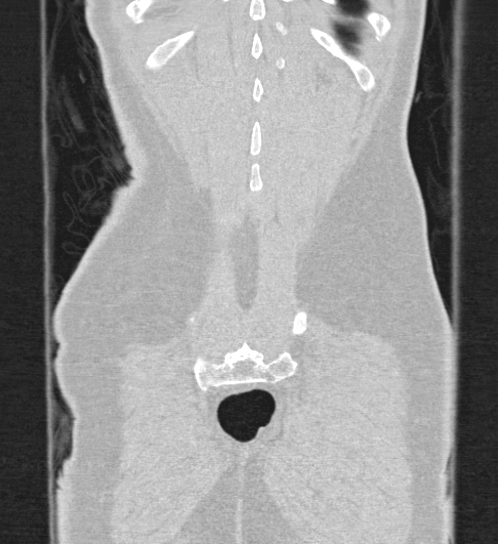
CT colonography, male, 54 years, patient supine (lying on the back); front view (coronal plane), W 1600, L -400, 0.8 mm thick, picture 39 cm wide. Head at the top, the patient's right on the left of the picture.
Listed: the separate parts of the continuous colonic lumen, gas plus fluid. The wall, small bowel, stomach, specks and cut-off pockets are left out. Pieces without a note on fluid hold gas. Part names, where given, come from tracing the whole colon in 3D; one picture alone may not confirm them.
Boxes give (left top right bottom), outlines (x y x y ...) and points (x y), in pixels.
Colon lumen: one piece.
| Part | Side | Place | Width |
| --- | --- | --- | --- |
| colonic loop | near the midline | (218 390 274 441) | 3.3 cm |